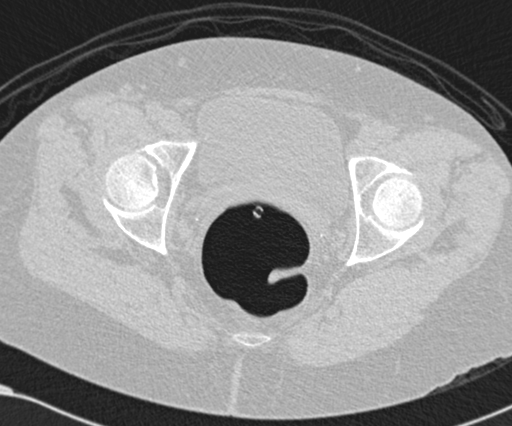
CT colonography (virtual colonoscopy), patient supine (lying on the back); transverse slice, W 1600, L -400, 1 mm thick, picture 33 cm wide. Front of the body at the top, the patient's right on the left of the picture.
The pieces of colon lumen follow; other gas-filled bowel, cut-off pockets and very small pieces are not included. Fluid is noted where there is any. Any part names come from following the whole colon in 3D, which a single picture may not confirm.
Pixels: a box is [left, top, right, bottom], an outline [x, y, x, y, ...], a point [x, y].
Height: about 13 cm below the iliac crests. Colon lumen: one piece.
| Part | Side | Place | Width |
| --- | --- | --- | --- |
| rectum | near the midline | [202, 204, 308, 315] | 4.7 cm |